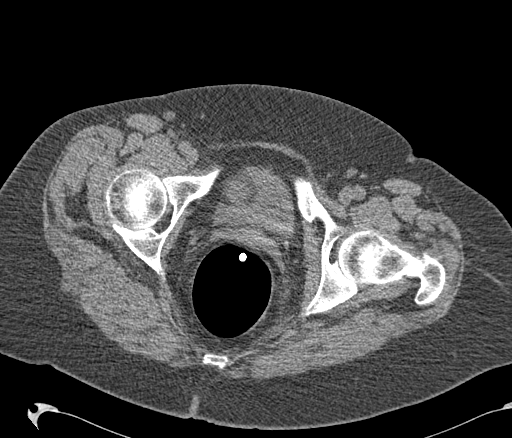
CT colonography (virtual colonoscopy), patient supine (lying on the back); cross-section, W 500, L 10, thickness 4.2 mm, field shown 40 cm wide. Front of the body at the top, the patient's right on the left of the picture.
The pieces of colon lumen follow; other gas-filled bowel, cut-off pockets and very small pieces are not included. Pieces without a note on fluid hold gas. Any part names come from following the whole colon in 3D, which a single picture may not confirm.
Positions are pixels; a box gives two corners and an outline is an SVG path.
The slice lies about 14 cm below the top of the iliac crests. One piece of colon lumen.
Rectum at x1=193 y1=247 x2=269 y2=335: 5.5 cm wide, gas, with bright residue at its wall.